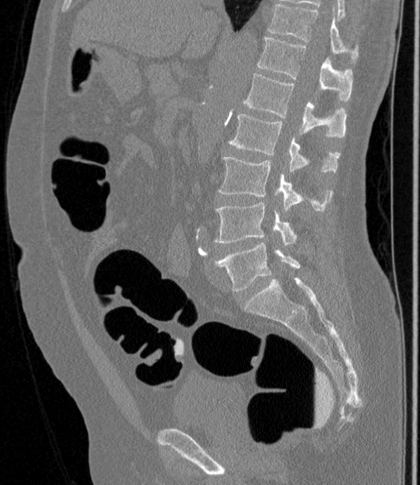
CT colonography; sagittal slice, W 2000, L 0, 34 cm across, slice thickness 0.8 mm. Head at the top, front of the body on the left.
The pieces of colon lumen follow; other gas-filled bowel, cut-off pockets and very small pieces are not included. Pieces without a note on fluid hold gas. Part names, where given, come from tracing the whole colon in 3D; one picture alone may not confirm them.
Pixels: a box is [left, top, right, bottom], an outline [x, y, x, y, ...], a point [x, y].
Position: supine (face up), as the fluid layers on the back side.
The plane lies in the midline. 6 separate pieces of colon lumen.
1. Transverse colon: [52, 159, 109, 230]; 3.5 cm wide.
2. Transverse colon: [61, 139, 107, 163]; 1.6 cm wide.
3. Sigmoid colon: outline [121, 250, 139, 254, 158, 270, 162, 280, 175, 283, 186, 301, 193, 304, 195, 320, 189, 325, 178, 320, 183, 306, 170, 319, 154, 318, 124, 297, 123, 288, 118, 284, 113, 293, 97, 293, 94, 280, 98, 265]; 3.2 cm wide.
4. Sigmoid colon: outline [122, 306, 131, 307, 146, 323, 156, 328, 158, 334, 163, 332, 171, 340, 178, 339, 182, 342, 182, 356, 175, 361, 181, 366, 173, 379, 151, 384, 137, 377, 137, 367, 141, 364, 152, 366, 163, 355, 163, 349, 157, 347, 143, 357, 141, 353, 147, 342, 134, 352, 128, 352, 121, 344, 124, 334, 116, 340, 110, 335, 104, 322, 106, 314]; 2.3 cm wide; 5% of it is fluid, tagged (560 HU), up to 10 mm deep, fluid at [172, 340, 183, 360].
5. Rectosigmoid region: [192, 322, 259, 376]; 4.0 cm wide.
6. Rectum: outline [269, 335, 293, 344, 312, 368, 318, 368, 327, 377, 335, 402, 322, 426, 283, 429, 276, 440, 266, 443, 257, 441, 252, 434, 248, 406, 256, 394, 287, 390, 257, 383]; 4.1 cm wide; fluid fills about 20%, contrast-tagged, about 410 HU, up to 21 mm deep, fluid at [311, 367, 335, 428].